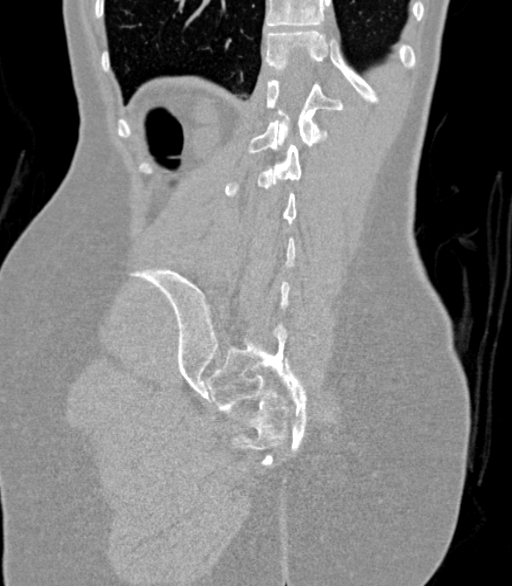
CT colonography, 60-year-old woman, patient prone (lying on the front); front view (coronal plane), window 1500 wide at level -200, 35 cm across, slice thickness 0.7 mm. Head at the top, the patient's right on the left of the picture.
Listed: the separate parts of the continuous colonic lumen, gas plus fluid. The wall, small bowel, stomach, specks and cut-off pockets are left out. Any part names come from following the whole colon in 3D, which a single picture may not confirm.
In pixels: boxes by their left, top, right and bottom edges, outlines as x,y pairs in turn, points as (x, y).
The open lumen of the colon shows in one place.
1. Colonic loop, on the patient's right: (l=146, t=108, r=182, b=169); 2.4 cm wide; gas only.